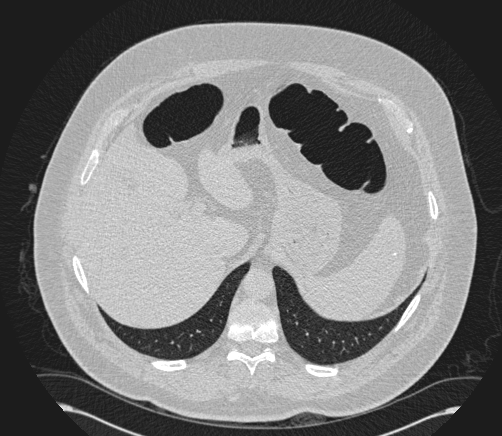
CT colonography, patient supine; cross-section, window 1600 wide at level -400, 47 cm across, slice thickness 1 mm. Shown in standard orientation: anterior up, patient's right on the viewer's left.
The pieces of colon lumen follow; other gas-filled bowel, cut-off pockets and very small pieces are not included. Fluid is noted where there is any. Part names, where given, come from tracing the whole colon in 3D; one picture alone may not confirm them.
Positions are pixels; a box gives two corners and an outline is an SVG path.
Height: about 20 cm above the top of the iliac crests. 2 separate pieces of colon lumen.
1. Transverse colon running into the right colic (hepatic) flexure, on the patient's right: outline M202 84L216 87L222 96L221 106L209 125L186 139L174 140L169 135V144L160 147L153 145L143 128L147 116L170 96Z; 4.3 cm wide.
2. Left colic (splenic) flexure running into the transverse colon, on the patient's left: outline M293 84L301 85L309 94L320 91L337 105L335 111L341 110L347 118L337 128L339 132L351 123L369 130L371 135L365 142L377 144L384 164L380 189L366 191L369 178L353 189L337 184L323 171L321 162L313 163L301 152L304 144L291 138V129L275 124L269 111L270 101Z; 4.7 cm wide.